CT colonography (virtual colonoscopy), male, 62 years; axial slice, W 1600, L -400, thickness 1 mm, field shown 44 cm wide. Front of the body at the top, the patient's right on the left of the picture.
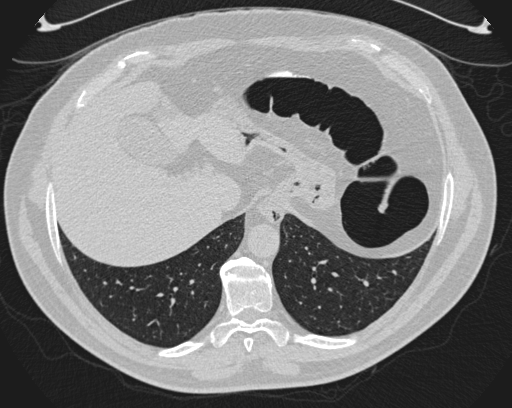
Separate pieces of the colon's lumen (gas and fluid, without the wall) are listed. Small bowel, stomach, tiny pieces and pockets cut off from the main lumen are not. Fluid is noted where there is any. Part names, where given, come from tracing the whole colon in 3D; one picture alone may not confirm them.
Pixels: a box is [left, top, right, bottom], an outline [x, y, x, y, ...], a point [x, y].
Position: prone (lying on the front), as the fluid layers on the anterior side.
Level: about 22 cm above the top of the iliac crests. Colon lumen: 3 pieces.
Loop of colon, on the patient's left, at outline [279, 72, 311, 79, 328, 90, 339, 88, 362, 101, 382, 130, 376, 154, 359, 163, 351, 162, 346, 157, 347, 150, 334, 144, 330, 125, 322, 130, 319, 122, 310, 125, 298, 112, 290, 116, 277, 114, 270, 94, 266, 112, 251, 107, 245, 93, 249, 87]: 4.1 cm wide, under 5% fluid, tagged (390 HU), up to 5 mm deep, fluid at [270, 72, 298, 77]. Loop of colon, on the patient's left, at [341, 177, 427, 247]: 3.4 cm wide. Loop of colon, on the patient's left, at outline [385, 156, 389, 157, 394, 163, 394, 171, 388, 175, 359, 176, 358, 174, 360, 168, 365, 170, 367, 167, 368, 168, 371, 166, 369, 163, 373, 164, 378, 159]: 1.6 cm wide.